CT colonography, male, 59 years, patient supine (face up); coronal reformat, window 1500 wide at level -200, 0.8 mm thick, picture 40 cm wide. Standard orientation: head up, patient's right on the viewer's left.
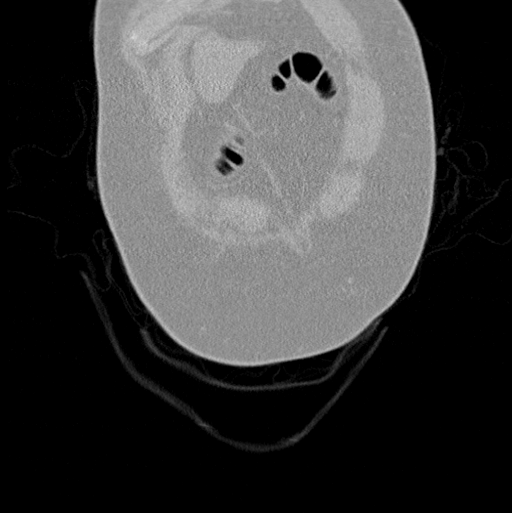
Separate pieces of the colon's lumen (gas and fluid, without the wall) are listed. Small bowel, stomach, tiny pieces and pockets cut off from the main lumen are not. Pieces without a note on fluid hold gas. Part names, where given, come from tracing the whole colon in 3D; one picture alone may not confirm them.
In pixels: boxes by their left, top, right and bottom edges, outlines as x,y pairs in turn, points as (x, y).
The open lumen of the colon shows in 5 places.
| Part | Side | Place | Width |
| --- | --- | --- | --- |
| transverse colon | near the midline | (l=226, t=148, r=241, b=163) | 0.6 cm |
| transverse colon | on the patient's left | (l=273, t=76, r=284, b=89) | 0.7 cm |
| transverse colon | on the patient's left | (l=280, t=61, r=289, b=77) | 0.7 cm |
| transverse colon | on the patient's left | (l=293, t=53, r=320, b=81) | 1.9 cm |
| transverse colon | on the patient's left | (l=317, t=73, r=329, b=92) | 0.9 cm |